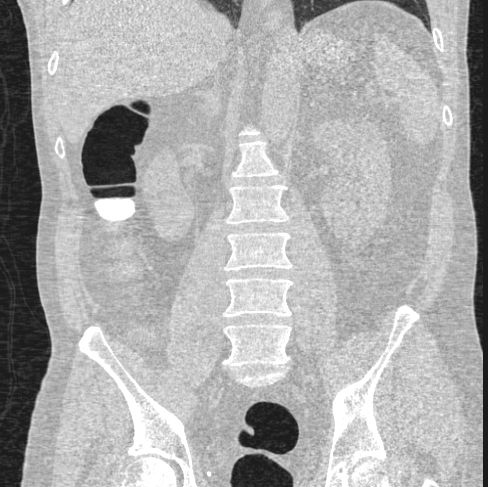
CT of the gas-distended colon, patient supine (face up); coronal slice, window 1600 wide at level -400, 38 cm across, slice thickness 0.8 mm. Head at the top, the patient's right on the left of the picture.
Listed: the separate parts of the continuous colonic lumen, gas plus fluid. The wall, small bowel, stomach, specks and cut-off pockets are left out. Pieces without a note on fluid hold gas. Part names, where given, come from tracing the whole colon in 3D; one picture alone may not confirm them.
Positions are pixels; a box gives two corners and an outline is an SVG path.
5 separate pieces of colon lumen.
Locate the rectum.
Near the midline, x1=231 y1=454 x2=292 y2=486, 2.5 cm wide; near the midline, x1=239 y1=402 x2=297 y2=453, 3.3 cm wide.
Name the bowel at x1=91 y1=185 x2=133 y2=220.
Ascending colon, 2.5 cm wide, 65% of it is fluid, contrast-tagged, about 1090 HU, fluid at x1=95 y1=196 x2=133 y2=220.
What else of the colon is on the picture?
Hepatic flexure running into the ascending colon, on the patient's right, x1=82 y1=105 x2=147 y2=184, 3.7 cm wide.
Hepatic flexure, on the patient's right, x1=132 y1=101 x2=148 y2=113, 0.7 cm wide.